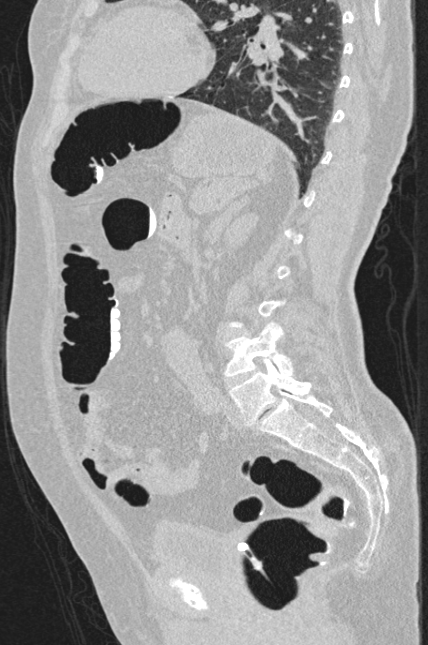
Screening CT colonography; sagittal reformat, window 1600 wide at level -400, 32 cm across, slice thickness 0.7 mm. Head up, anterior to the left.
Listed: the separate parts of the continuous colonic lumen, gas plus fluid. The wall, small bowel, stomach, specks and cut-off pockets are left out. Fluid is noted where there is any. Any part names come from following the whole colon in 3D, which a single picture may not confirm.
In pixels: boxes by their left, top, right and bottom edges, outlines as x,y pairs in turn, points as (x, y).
Position: supine, as the fluid layers on the posterior side.
The plane lies 3 cm left of the midline. The open lumen of the colon shows in 8 places.
1. Splenic flexure running into the transverse colon: outline (150,100,160,101,164,110,168,103,177,107,179,120,174,129,151,147,135,149,128,141,129,151,120,159,110,151,115,161,112,165,102,156,102,165,91,155,92,162,87,166,100,167,101,179,75,195,67,194,53,179,52,164,70,125,78,124,75,119,88,109,120,102,138,105); 3.5 cm wide; under 5% fluid, tagged bright, near 870 HU, up to 7 mm deep, fluid at (l=94, t=167, r=102, b=180).
2. Transverse colon: (l=60, t=254, r=119, b=383); 3.3 cm wide; 5% of it is fluid, contrast-tagged, about 1050 HU, up to 9 mm deep, fluid at (l=108, t=309, r=119, b=358).
3. Transverse colon: (l=103, t=198, r=155, b=249); 3.4 cm wide; fluid fills about 10%, contrast-tagged, about 930 HU, up to 6 mm deep, fluid at (l=148, t=209, r=155, b=235).
4. Sigmoid colon: (l=116, t=481, r=148, b=505); 1.4 cm wide.
5. Sigmoid colon: (l=234, t=498, r=261, b=521); 1.6 cm wide.
6. Rectum: outline (282,519,301,524,322,540,325,548,307,555,317,564,295,574,295,595,280,608,272,609,254,595,244,563,247,559,252,570,270,580,263,568,264,561,257,557,247,541,264,522); 3.8 cm wide; gas, with bright residue at its wall.
7. Sigmoid colon near the rectum: outline (261,456,265,456,273,464,282,460,293,463,320,483,318,492,303,505,292,507,280,503,268,491,264,482,257,483,251,478,250,469); 2.9 cm wide.
8. Upper rectum or lowest sigmoid colon: (l=323, t=498, r=348, b=519); 1.4 cm wide; 20% of it is fluid, tagged (520 HU), up to 5 mm deep, fluid at (l=342, t=501, r=348, b=516).